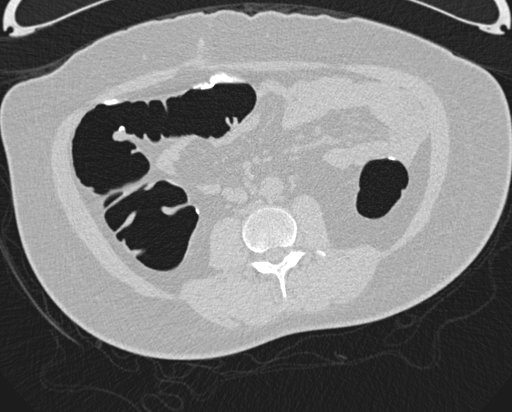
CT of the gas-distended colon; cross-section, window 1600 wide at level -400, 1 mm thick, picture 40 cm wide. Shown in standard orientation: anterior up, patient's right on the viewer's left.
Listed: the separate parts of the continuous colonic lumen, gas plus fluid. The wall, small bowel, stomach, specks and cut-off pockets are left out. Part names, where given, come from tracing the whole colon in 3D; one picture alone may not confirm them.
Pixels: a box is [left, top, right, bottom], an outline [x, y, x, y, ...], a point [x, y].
Patient prone (face down): fluid settles along the front wall.
Level: about 5 cm above the top of the iliac crests. Colon lumen: 3 pieces.
Transverse colon, on the patient's right, at outline [218, 74, 240, 79, 254, 91, 254, 104, 240, 121, 233, 115, 231, 122, 226, 115, 224, 121, 229, 128, 217, 137, 195, 133, 165, 136, 161, 132, 157, 140, 145, 132, 142, 137, 127, 132, 120, 124, 111, 138, 133, 144, 130, 154, 143, 155, 148, 162, 147, 171, 138, 179, 104, 193, 81, 182, 74, 166, 73, 139, 88, 112, 101, 104, 144, 102, 148, 106, 151, 101, 159, 101, 167, 112, 169, 98, 180, 97]: 4.0 cm wide, about 5% fluid, tagged bright, near 580 HU, fluid at [193, 74, 243, 89]. Ascending colon near the cecum, on the patient's right, at outline [160, 181, 180, 188, 186, 196, 182, 203, 162, 205, 160, 210, 165, 215, 174, 215, 188, 206, 193, 207, 197, 215, 181, 260, 168, 269, 146, 265, 137, 258, 144, 249, 131, 249, 124, 237, 120, 240, 117, 237, 133, 222, 136, 210, 115, 230, 105, 218, 107, 210, 121, 200, 141, 188, 148, 191]: 3.6 cm wide, filled with gas. Descending colon, on the patient's left, at [357, 159, 407, 217]: 3.3 cm wide, filled with gas.